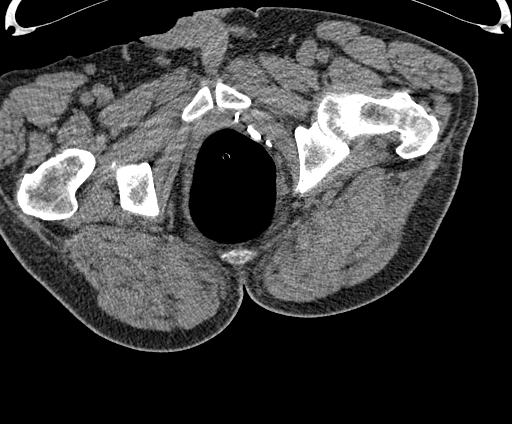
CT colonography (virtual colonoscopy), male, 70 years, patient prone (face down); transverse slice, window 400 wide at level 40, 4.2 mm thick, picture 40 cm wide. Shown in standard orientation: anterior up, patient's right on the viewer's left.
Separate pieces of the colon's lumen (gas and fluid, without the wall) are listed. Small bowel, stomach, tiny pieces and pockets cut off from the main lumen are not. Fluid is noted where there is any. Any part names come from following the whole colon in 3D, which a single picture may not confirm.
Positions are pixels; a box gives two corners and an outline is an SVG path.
Height: about 18 cm below the iliac crests. Colon lumen: one piece.
1. Rectum, near the midline: x1=192 y1=132 x2=274 y2=240; 6.2 cm wide.